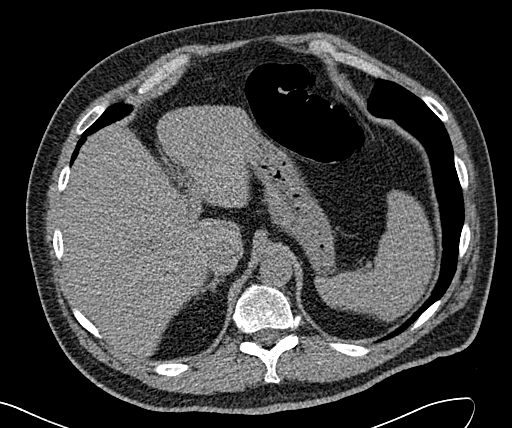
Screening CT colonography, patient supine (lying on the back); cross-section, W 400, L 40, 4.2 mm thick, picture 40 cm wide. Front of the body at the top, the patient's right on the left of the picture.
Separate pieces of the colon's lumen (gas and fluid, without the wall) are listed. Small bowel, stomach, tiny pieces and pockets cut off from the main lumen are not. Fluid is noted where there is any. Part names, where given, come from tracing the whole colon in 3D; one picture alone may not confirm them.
Positions are pixels; a box gives two corners and an outline is an SVG path.
Height: about 18 cm above the top of the iliac crests. Colon lumen: one piece.
Transverse colon, on the patient's left, at outline M266 65L301 66L308 73L305 86L288 89L278 84L277 95L304 91L305 103L315 96L327 103L330 110L337 107L346 113L360 134L348 156L319 160L288 147L267 132L246 93L250 76Z: 4.2 cm wide.
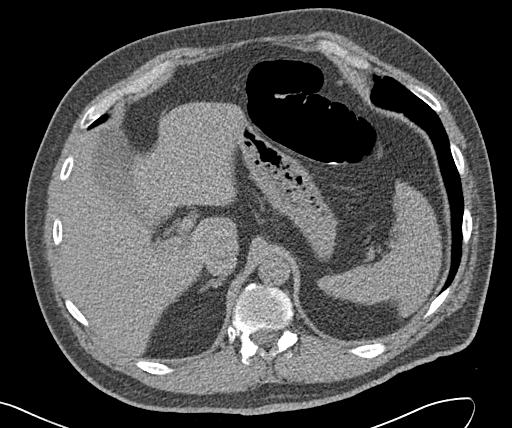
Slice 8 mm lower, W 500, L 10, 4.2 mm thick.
The open lumen of the colon shows in one place.
Transverse colon, on the patient's left, at outline M277 61L312 66L319 71L321 83L308 93L303 82L298 91H275V100L301 95V104L305 105L308 97L317 95L329 102V111L333 103L340 104L347 114H353L357 123L362 120L368 126L371 144L358 159L324 161L308 156L274 139L254 121L249 111V76L259 64Z: 4.0 cm wide.
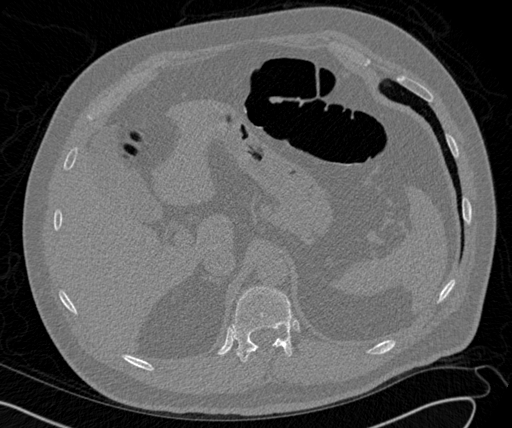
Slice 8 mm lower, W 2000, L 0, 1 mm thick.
The open lumen of the colon shows in 2 places.
Transverse colon, on the patient's left, at outline M282 58L313 64L315 95H270L267 99L271 104L297 102L300 108L319 100L325 104L324 112L329 105L341 106L342 113L349 109L351 120L354 112L364 113L383 128L385 143L381 150L364 161H331L292 145L287 138H276L262 125L254 124L245 105L252 74L265 62Z: 3.8 cm wide. Transverse colon, on the patient's left, at x1=320 y1=68 x2=334 y2=96: 1.2 cm wide.